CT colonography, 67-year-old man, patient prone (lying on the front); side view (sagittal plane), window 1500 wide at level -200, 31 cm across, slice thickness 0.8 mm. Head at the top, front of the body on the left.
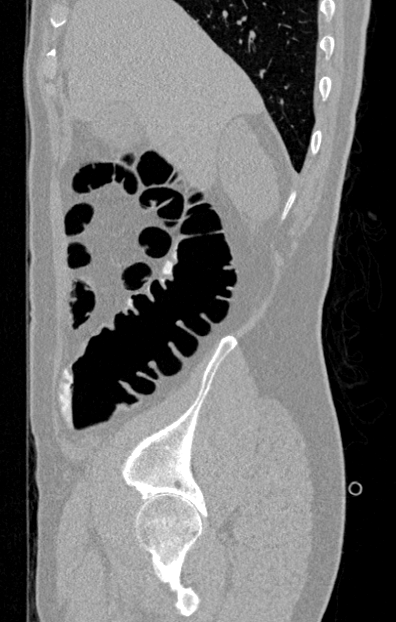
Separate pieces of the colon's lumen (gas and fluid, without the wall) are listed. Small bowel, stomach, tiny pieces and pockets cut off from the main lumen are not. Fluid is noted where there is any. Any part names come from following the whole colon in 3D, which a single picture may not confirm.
In pixels: boxes by their left, top, right and bottom edges, outlines as x,y pairs in turn, points as (x, y).
The plane lies 10 cm right of the midline. The open lumen of the colon shows in 2 places.
1. Stretch from the ascending colon to the cecum: outline (201,204,210,206,221,227,206,233,222,234,231,257,221,267,235,275,225,286,230,295,214,296,227,302,226,314,214,322,199,313,209,325,203,335,176,320,197,342,185,356,167,341,180,363,176,372,164,374,152,359,146,365,156,378,135,372,153,383,149,394,118,379,136,401,115,403,104,420,78,428,68,423,60,398,65,369,85,354,92,337,116,328,116,315,140,314,133,295,154,302,155,280,167,289,165,282,174,278,164,275,165,262,174,259,183,240,202,235,181,233,192,214,188,210); 4.3 cm wide; about 5% fluid, tagged bright, near 320 HU, up to 11 mm deep, fluid at (l=163, t=253, r=178, b=277) and (l=60, t=366, r=73, b=423).
2. Hepatic flexure: (l=137, t=152, r=172, b=185); 2.1 cm wide.